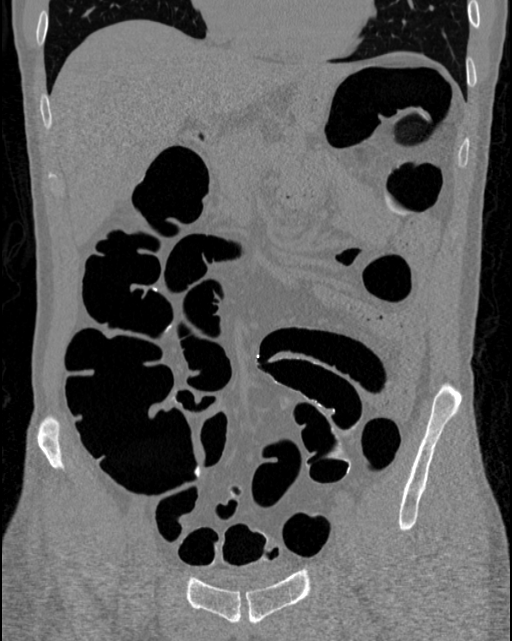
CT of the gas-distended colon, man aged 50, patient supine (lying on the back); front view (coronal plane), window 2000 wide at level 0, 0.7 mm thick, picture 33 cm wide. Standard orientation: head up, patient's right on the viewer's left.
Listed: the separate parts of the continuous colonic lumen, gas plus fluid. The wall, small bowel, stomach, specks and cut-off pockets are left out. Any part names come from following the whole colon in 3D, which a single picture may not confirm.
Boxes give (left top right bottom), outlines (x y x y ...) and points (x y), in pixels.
Colon lumen: 9 pieces.
Cecum near the ascending colon, on the patient's right, at (65 328 195 494): 4.9 cm wide, gas-filled; some tagged residue lies along the wall. Transverse colon, on the patient's right, at (83 230 172 336): 3.0 cm wide, gas-filled; some tagged residue lies along the wall. Right colic (hepatic) flexure running into the ascending colon, on the patient's right, at (132 146 208 236): 3.9 cm wide, gas only. Sigmoid colon, near the midline, at outline (282 441 289 441 296 447 300 460 298 470 293 481 275 502 262 505 254 498 253 479 261 465 278 461 277 456 264 456 264 449): 2.2 cm wide, no fluid. Sigmoid colon, on the patient's left, at (283 514 328 555): 2.5 cm wide, filled with gas. Splenic flexure, on the patient's left, at (325 67 450 147): 3.1 cm wide, almost all gas. Sigmoid colon near the descending colon, on the patient's left, at (362 418 399 468): 2.4 cm wide, no fluid. Descending colon, on the patient's left, at (363 255 410 301): 2.8 cm wide, no fluid. Descending colon, on the patient's left, at (387 163 441 210): 2.7 cm wide, filled with gas.